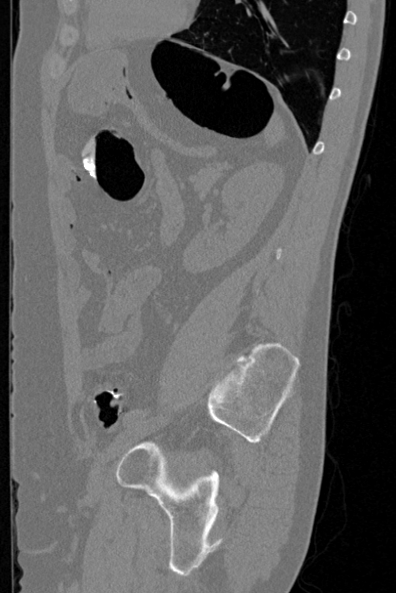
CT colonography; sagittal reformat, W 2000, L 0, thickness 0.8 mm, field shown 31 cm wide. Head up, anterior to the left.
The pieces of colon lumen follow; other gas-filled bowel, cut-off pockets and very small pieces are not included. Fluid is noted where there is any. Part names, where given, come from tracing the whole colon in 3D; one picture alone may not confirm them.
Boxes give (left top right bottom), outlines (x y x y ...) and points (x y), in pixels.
Patient prone (face down): fluid settles along the anterior wall.
The plane lies 5 cm left of the midline. Colon lumen: 3 pieces.
Loop of colon at (81 131 143 200): 3.7 cm wide, fluid fills about 15%, tagged bright, near 620 HU, up to 12 mm deep, fluid at (81 135 96 178). Loop of colon at outline (103 392 107 392 111 395 108 405 110 408 115 407 116 409 116 419 108 426 105 426 105 422 101 420 99 417 101 409 96 399 96 397): 1.2 cm wide, gas, with bright residue at its wall. Loop of colon at outline (165 40 215 61 219 69 213 75 225 75 220 87 224 91 231 86 230 78 237 71 260 80 272 100 272 112 265 125 252 135 238 137 202 126 185 115 167 95 152 68 152 53): 4.1 cm wide.